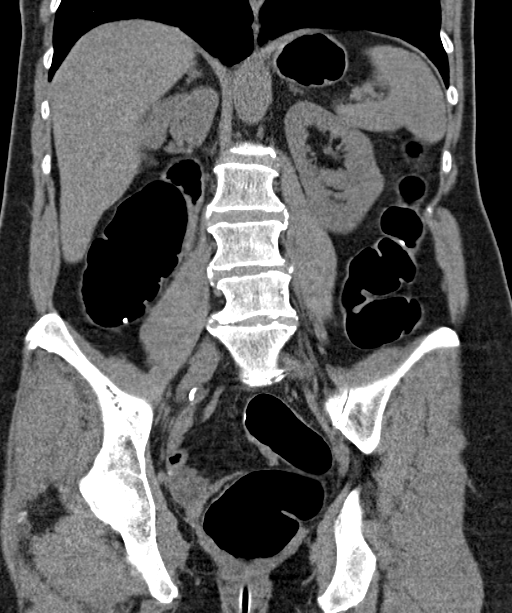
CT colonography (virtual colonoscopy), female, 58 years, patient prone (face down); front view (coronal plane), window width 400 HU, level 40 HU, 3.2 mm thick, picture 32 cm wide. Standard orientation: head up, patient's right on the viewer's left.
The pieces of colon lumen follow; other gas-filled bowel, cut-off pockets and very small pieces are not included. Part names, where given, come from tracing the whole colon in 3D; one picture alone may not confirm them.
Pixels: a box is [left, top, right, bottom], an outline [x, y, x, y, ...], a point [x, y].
The open lumen of the colon shows in 7 places.
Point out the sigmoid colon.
Near the midline, outline [259, 396, 275, 398, 298, 422, 319, 437, 329, 454, 325, 468, 301, 467, 252, 433, 247, 425, 247, 411, 249, 404], 2.6 cm wide, gas only.
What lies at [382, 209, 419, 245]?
Descending colon, 1.6 cm wide, filled with gas.
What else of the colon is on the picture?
Ascending colon near the right colic (hepatic) flexure, on the patient's right, outline [152, 183, 173, 188, 182, 201, 185, 220, 178, 251, 174, 253, 175, 262, 165, 275, 158, 277, 153, 295, 140, 301, 138, 314, 132, 318, 123, 316, 116, 324, 101, 324, 90, 314, 85, 299, 89, 254, 96, 240, 110, 240, 106, 230, 123, 203], 4.4 cm wide, filled with gas.
Rectum, near the midline, [205, 471, 321, 555], 4.2 cm wide, no fluid.
Descending colon, on the patient's left, outline [384, 239, 391, 241, 405, 253, 411, 264, 410, 277, 408, 280, 398, 275, 397, 286, 384, 292, 374, 292, 360, 286, 356, 292, 363, 299, 353, 305, 347, 305, 344, 296, 351, 276, 352, 263, 367, 249, 382, 259, 385, 254, 380, 243], 2.1 cm wide, filled with gas.
Sigmoid-descending junction, on the patient's left, [347, 298, 418, 347], 2.5 cm wide, gas only.
Descending colon, on the patient's left, [403, 179, 421, 196], 1.0 cm wide, filled with gas.